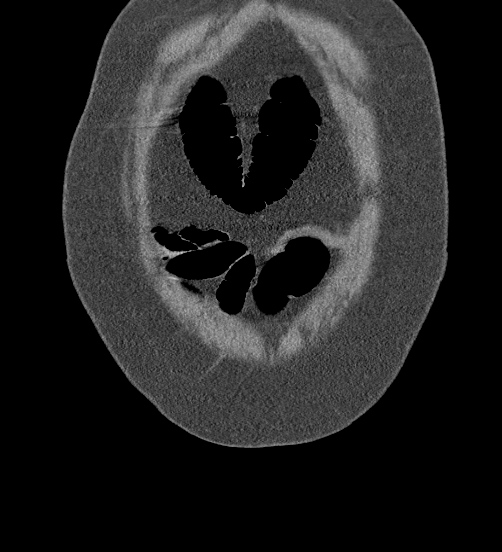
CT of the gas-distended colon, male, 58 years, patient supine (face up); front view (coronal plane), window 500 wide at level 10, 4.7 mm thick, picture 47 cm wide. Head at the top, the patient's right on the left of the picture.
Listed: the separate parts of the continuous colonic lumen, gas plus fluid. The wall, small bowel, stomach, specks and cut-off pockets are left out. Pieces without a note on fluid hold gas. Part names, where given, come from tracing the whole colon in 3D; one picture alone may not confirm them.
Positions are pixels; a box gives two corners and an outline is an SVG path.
The open lumen of the colon shows in 2 places.
| Part | Side | Place | Width |
| --- | --- | --- | --- |
| transverse colon | across the midline | outline M286 81L299 84L317 110L311 123L316 134L308 138L312 150L302 155L305 164L296 177H288L291 182L278 199L240 211L195 172L182 113L201 85H216L223 99L214 103L228 110L235 131L227 136L240 145L235 168H241L243 189L259 157L253 154L255 138L271 136L260 127V113L269 101L284 103L273 91Z | 4.2 cm |
| sigmoid colon | on the patient's left | outline M299 240L314 241L323 247L327 254L326 265L311 287L297 295L287 292L280 305L272 310L268 309L258 299L260 277L273 259L284 253L292 241Z | 4.1 cm |